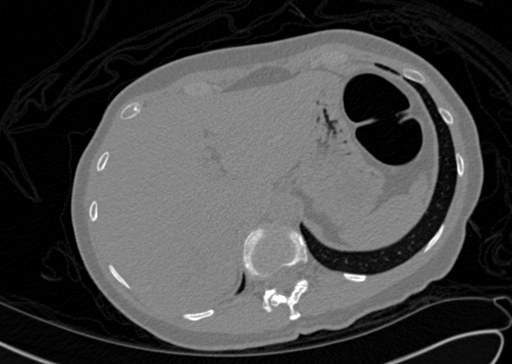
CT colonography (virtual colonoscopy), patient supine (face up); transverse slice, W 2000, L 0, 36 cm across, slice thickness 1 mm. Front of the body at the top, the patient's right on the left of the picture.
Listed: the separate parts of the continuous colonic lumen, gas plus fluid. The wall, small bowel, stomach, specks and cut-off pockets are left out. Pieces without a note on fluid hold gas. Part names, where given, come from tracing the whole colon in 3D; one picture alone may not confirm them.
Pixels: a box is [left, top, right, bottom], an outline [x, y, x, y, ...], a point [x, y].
Height: about 15 cm above the iliac crests. The open lumen of the colon shows in one place.
1. Left colic (splenic) flexure, on the patient's left: [344, 74, 421, 164]; 3.1 cm wide.